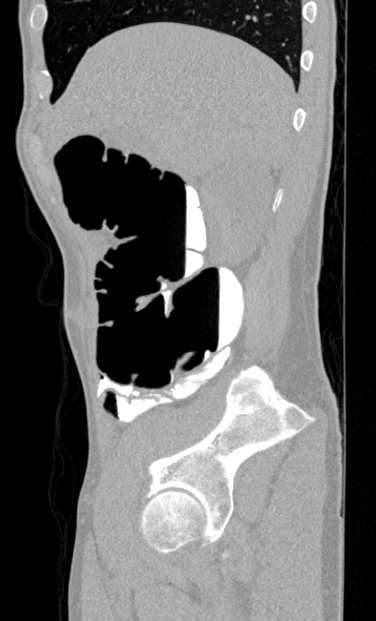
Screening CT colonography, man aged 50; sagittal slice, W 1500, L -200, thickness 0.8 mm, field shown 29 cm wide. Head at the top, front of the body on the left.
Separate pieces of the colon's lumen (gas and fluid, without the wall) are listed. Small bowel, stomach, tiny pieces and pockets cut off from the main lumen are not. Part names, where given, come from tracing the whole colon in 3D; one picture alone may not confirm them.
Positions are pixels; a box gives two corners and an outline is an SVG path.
The fluid lies against the posterior wall of the bowel, so the patient is supine.
The plane lies 8 cm right of the midline. Colon lumen: one piece.
1. Stretch from the hepatic flexure to the cecum: outline M82 136L102 143V162L108 149L120 151L124 164L135 154L159 170V180L166 171L173 173L197 195L205 229L201 266L175 281L159 274L155 281L165 287L138 295L135 312L169 292L163 310L168 318L176 290L209 268L229 269L242 288L244 315L225 346L229 349L207 348L190 369L183 367L196 351H185L160 387L136 385L137 372L121 383L97 363L98 329L114 324L113 319L99 322L97 293L108 290L95 287L102 281L97 265L112 269L104 257L108 251L138 236L119 238V225L110 228L106 218L100 228L87 229L70 217L54 160L64 145Z; 5.3 cm wide; fluid fills about 15%, tagged (820 HU), up to 23 mm deep, fluid at x1=182 y1=186 x2=205 y2=276, x1=215 y1=268 x2=244 y2=350, x1=159 y1=283 x2=165 y2=290 and x1=162 y1=292 x2=170 y2=304.